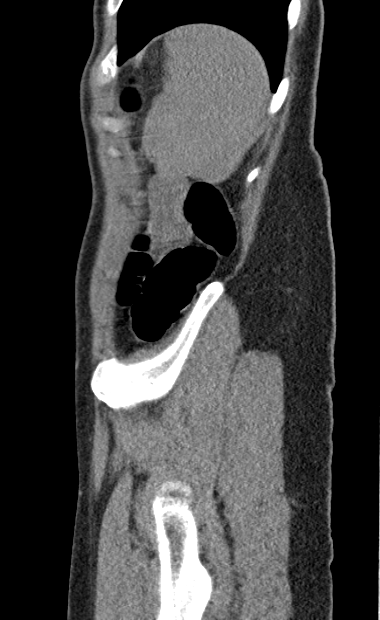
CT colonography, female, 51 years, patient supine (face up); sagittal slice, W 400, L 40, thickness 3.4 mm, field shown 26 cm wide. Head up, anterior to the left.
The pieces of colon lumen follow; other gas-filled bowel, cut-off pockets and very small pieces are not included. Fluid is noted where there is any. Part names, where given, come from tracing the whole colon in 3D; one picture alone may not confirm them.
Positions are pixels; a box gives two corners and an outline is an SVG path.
The plane lies 11 cm left of the midline. Colon lumen: 4 pieces.
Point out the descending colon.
Descending colon near the sigmoid colon, outline M192 248L205 250L211 256L207 273L193 285L188 301L177 310L160 334L154 338L141 337L135 328L132 310L139 296L145 298L148 295L144 282L167 256Z, 3.1 cm wide; outline M198 184L211 187L225 208L233 240L231 248L226 253L220 252L213 243L202 238L187 213L190 194Z, 2.5 cm wide.
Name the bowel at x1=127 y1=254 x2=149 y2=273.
Transverse colon, 1.3 cm wide.
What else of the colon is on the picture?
Transverse colon, x1=121 y1=284 x2=137 y2=302, 0.9 cm wide.